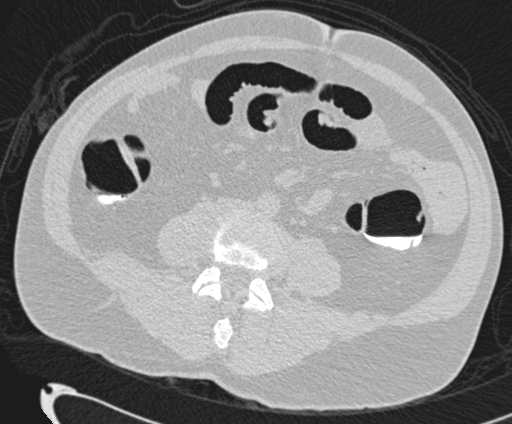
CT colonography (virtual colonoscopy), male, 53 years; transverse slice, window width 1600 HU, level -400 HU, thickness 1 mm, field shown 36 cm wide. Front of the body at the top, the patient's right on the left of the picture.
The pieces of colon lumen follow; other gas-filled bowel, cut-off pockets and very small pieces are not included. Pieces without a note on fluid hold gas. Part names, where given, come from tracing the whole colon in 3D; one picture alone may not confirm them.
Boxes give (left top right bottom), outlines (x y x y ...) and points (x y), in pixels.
The fluid lies against the back wall of the bowel, so the patient is supine (lying on the back).
Level: about 1 cm above the top of the iliac crests. 5 separate pieces of colon lumen.
1. Ascending colon, on the patient's right: outline (109 140 115 143 122 160 134 178 136 187 123 199 103 203 97 196 106 194 107 191 87 180 82 156 88 144 101 144); 2.7 cm wide; fluid fills about 10%, contrast-tagged, about 540 HU, up to 8 mm deep, fluid at (97 192 129 203).
2. Upper cecum or lowest ascending colon, on the patient's right: (125 136 142 149); 0.7 cm wide.
3. Ascending colon, on the patient's right: (136 160 149 180); 0.8 cm wide.
4. Descending colon, on the patient's left: (346 204 361 229); 0.9 cm wide.
5. Descending colon, on the patient's left: (367 190 424 249); 3.3 cm wide; about 20% fluid, contrast-tagged, about 1100 HU, up to 11 mm deep, fluid at (367 234 420 249).
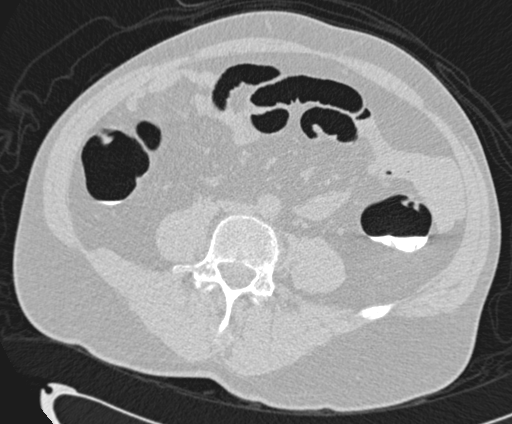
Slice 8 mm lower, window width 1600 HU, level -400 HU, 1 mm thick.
Colon lumen: 3 pieces.
1. Ascending colon, on the patient's right: (82 131 148 204); 3.5 cm wide; under 5% fluid, contrast-tagged, about 470 HU, up to 3 mm deep, fluid at (100 200 120 204).
2. Upper cecum or lowest ascending colon, on the patient's right: (137 122 159 148); 1.2 cm wide.
3. Descending colon, on the patient's left: (361 195 430 251); 3.0 cm wide; 25% of it is fluid, contrast-tagged, about 1170 HU, up to 13 mm deep, fluid at (370 233 426 251).
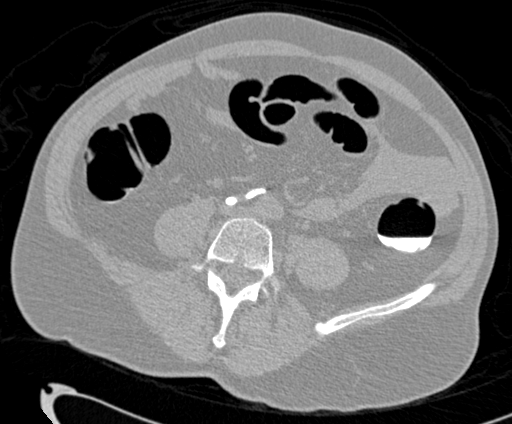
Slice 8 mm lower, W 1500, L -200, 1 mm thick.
Colon lumen: 3 pieces.
1. Ascending colon, on the patient's right: (87 124 141 203); 3.0 cm wide.
2. Stretch from the ascending colon to the cecum, on the patient's right: (130 114 170 164); 2.3 cm wide.
3. Sigmoid-descending junction, on the patient's left: (378 199 434 251); 3.3 cm wide; fluid fills about 30%, tagged (1170 HU), up to 13 mm deep, fluid at (379 233 430 251).